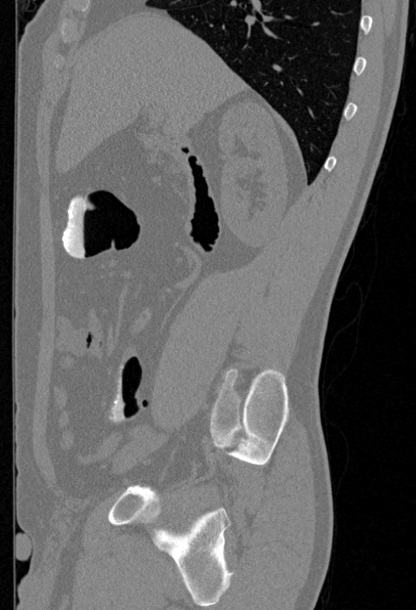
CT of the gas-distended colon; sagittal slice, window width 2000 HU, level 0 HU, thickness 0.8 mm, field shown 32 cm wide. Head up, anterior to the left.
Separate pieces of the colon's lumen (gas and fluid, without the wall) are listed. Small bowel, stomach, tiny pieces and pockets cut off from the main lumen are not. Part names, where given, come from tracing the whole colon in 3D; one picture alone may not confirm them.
Boxes give (left top right bottom), outlines (x y x y ...) and points (x y), in pixels.
The fluid lies against the anterior wall of the bowel, so the patient is prone (face down).
The plane lies 6 cm right of the midline. The open lumen of the colon shows in one place.
Transverse colon at (61 190 138 257): 3.5 cm wide, about 35% fluid, contrast-tagged, about 660 HU, up to 21 mm deep, fluid at (61 192 87 257).